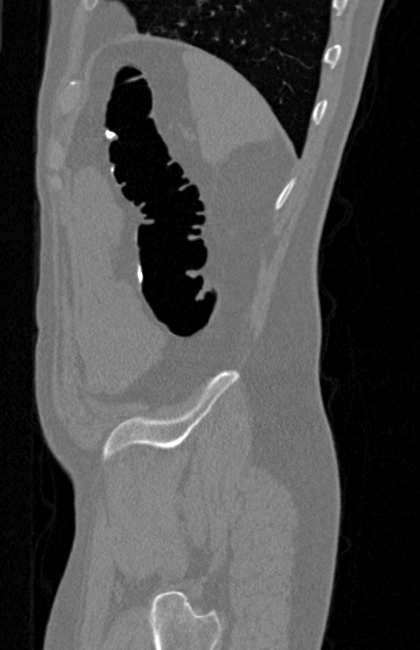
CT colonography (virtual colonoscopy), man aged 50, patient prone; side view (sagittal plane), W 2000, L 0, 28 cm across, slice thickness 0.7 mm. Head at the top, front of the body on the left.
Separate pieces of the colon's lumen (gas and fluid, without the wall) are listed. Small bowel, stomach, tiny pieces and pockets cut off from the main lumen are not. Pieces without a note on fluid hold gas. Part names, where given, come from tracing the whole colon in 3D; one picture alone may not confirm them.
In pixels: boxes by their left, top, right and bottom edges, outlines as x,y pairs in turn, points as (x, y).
The plane lies 11 cm left of the midline. Colon lumen: one piece.
1. Descending colon near the left colic (splenic) flexure: outline (124,67,140,73,124,83,143,79,150,91,146,117,166,147,166,165,178,164,188,181,177,190,195,186,203,208,194,213,203,223,190,226,199,233,186,238,201,239,206,257,184,274,202,278,196,301,207,293,215,300,207,321,189,336,159,320,143,293,138,233,155,220,145,218,145,201,136,204,124,195,127,182,118,182,110,161,111,143,119,136,106,125,106,114); 3.5 cm wide; gas-filled; some tagged residue lies along the wall.